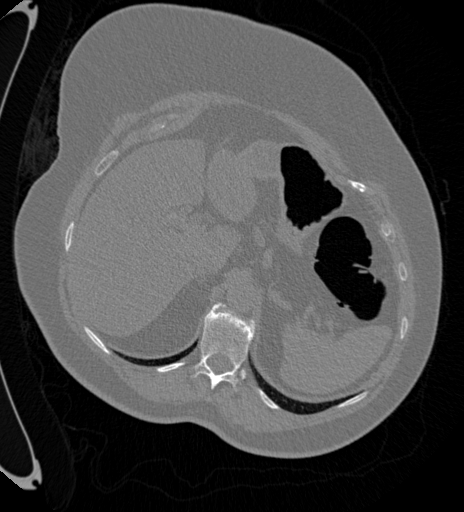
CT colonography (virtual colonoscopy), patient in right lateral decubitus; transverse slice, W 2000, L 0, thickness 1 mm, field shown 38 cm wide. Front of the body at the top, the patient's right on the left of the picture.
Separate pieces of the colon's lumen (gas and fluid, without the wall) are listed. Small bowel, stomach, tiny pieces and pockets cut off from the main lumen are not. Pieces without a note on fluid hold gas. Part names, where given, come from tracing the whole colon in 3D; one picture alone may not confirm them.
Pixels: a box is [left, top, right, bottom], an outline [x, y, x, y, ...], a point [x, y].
Height: about 14 cm above the iliac crests. The open lumen of the colon shows in one place.
1. Splenic flexure, on the patient's left: outline [339, 217, 355, 220, 370, 245, 369, 265, 357, 262, 351, 265, 360, 268, 359, 274, 369, 273, 372, 282, 380, 282, 384, 288, 379, 309, 369, 319, 357, 316, 347, 303, 339, 305, 341, 300, 314, 267, 319, 261, 316, 256, 320, 236, 328, 223]; 3.7 cm wide.